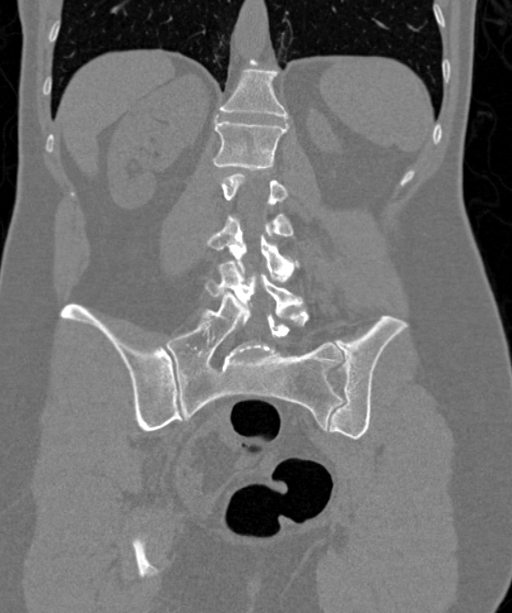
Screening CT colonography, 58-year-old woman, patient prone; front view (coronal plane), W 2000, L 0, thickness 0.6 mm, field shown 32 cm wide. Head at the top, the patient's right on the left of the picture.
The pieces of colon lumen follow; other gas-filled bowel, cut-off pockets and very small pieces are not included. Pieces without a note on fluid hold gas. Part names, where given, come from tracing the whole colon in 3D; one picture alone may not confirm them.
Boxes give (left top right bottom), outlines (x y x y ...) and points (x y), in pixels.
2 separate pieces of colon lumen.
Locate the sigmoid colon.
Near the midline, (231 401 279 438), 2.2 cm wide.
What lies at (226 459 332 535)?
Rectum near the sigmoid colon, 3.0 cm wide.